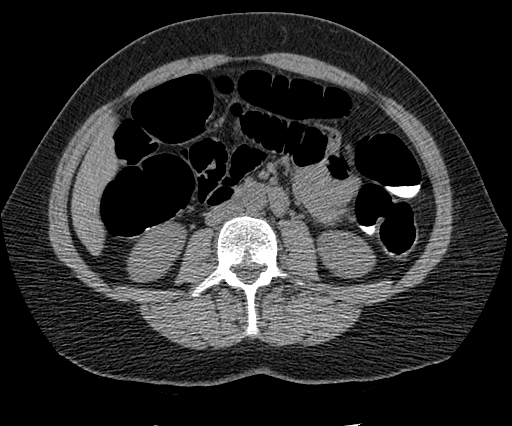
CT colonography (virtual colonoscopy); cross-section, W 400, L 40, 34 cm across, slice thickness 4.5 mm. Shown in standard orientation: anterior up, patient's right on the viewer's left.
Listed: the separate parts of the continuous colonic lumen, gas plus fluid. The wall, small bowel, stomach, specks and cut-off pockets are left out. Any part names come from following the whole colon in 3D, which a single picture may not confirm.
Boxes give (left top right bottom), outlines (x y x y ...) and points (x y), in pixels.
Position: supine, as the fluid layers on the posterior side.
Height: about 4 cm above the iliac crests. The open lumen of the colon shows in 5 places.
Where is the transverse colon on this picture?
On the patient's right, (132 75 210 140), 3.3 cm wide, no fluid; on the patient's left, outline (256 72 269 77 269 94 277 78 286 81 285 91 288 95 293 81 304 81 321 90 321 106 326 92 333 90 345 97 346 107 340 113 327 114 320 111 301 116 276 110 252 100 243 92 242 79 247 74), 2.1 cm wide, gas only; on the patient's left, (357 135 419 196), 3.0 cm wide, about 10% fluid, contrast-tagged, about 1310 HU, up to 9 mm deep, fluid at (388 183 418 196).
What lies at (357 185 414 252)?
Descending colon, 2.1 cm wide, gas, with bright residue at its wall.
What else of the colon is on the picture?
Ascending colon near the hepatic flexure, on the patient's right, (103 155 193 234), 3.4 cm wide, gas-filled, no fluid.
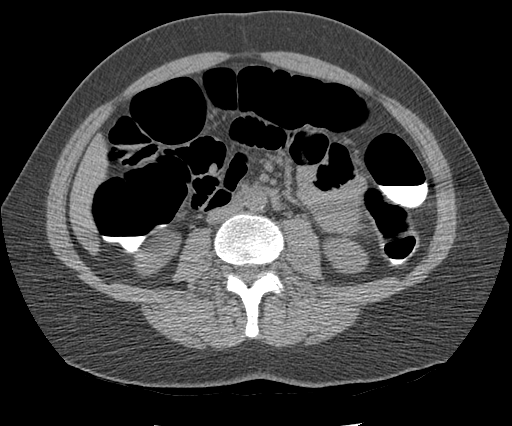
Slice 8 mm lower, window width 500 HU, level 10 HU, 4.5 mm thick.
The open lumen of the colon shows in 7 places.
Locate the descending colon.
On the patient's left, outline (372 192 376 192 378 194 379 200 385 206 388 205 397 207 402 210 404 217 399 223 402 227 390 234 384 233 379 227 369 208 369 203 367 202 367 196), 1.6 cm wide, gas-filled, no fluid; on the patient's left, outline (409 238 412 238 414 240 413 244 410 251 403 257 393 257 386 251 385 248 387 245), 1.1 cm wide, gas-filled; some tagged residue lies along the wall.
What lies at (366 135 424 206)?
Transverse colon, 3.0 cm wide, 25% of it is fluid, tagged bright, near 1320 HU, up to 17 mm deep, fluid at (380 182 424 206).
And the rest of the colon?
Ascending colon near the hepatic flexure, on the patient's right, outline (166 157 181 162 188 173 185 178 172 172 186 188 172 217 167 222 155 223 131 250 120 241 105 239 94 212 99 188 114 178 126 185 130 172 150 164 169 169 160 160), 3.8 cm wide, 5% of it is fluid, contrast-tagged, about 1040 HU, up to 11 mm deep, fluid at (102 234 143 250).
Transverse colon near the hepatic flexure, on the patient's right, (131 78 203 143), 4.0 cm wide, no fluid.
Transverse colon, near the midline, (205 69 235 106), 1.9 cm wide, gas only.
Transverse colon, on the patient's left, (238 67 363 129), 3.2 cm wide, gas-filled, no fluid.
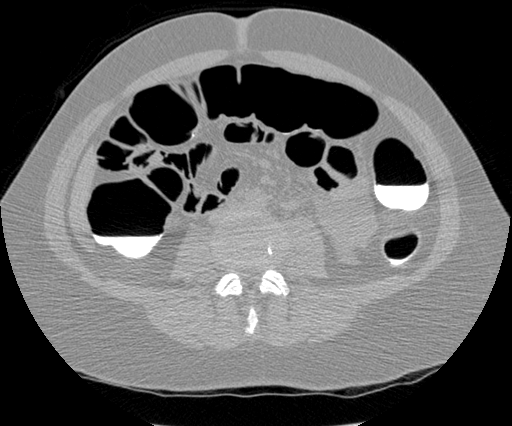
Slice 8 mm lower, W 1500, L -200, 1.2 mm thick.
The open lumen of the colon shows in 6 places.
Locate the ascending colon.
On the patient's right, (87 179 170 257), 4.6 cm wide, 20% of it is fluid, tagged bright, near 1080 HU, up to 17 mm deep, fluid at (94 233 160 257); on the patient's right, outline (159 168 168 168 174 171 181 180 181 190 174 200 170 199 148 176 151 174 152 171), 1.6 cm wide, filled with gas.
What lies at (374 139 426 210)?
Transverse colon, 3.3 cm wide, about 40% fluid, tagged (1290 HU), up to 20 mm deep, fluid at (376 182 426 210).
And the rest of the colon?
Transverse colon, on the patient's right, (130 85 196 144), 3.3 cm wide, filled with gas.
Transverse colon, across the midline, (200 65 377 138), 3.8 cm wide, gas-filled, no fluid.
Descending colon, on the patient's left, (385 235 416 257), 1.2 cm wide, gas-filled; some tagged residue lies along the wall.